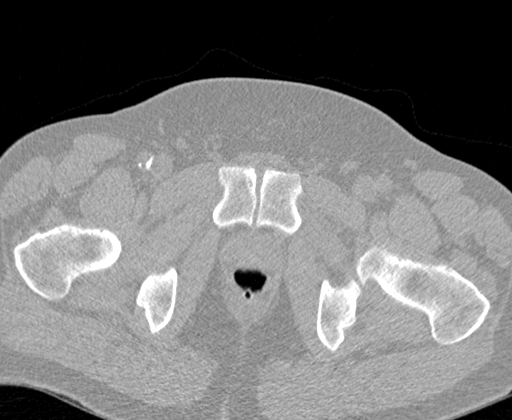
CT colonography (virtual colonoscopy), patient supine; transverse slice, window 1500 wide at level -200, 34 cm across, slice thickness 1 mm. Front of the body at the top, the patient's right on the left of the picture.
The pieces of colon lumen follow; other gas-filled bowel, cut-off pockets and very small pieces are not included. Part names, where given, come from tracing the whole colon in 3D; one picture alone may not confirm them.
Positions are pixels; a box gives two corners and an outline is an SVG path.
The slice lies about 18 cm below the top of the iliac crests. The open lumen of the colon shows in one place.
1. Rectum, near the midline: x1=235 y1=272 x2=265 y2=290; 1.0 cm wide; gas-filled, no fluid.